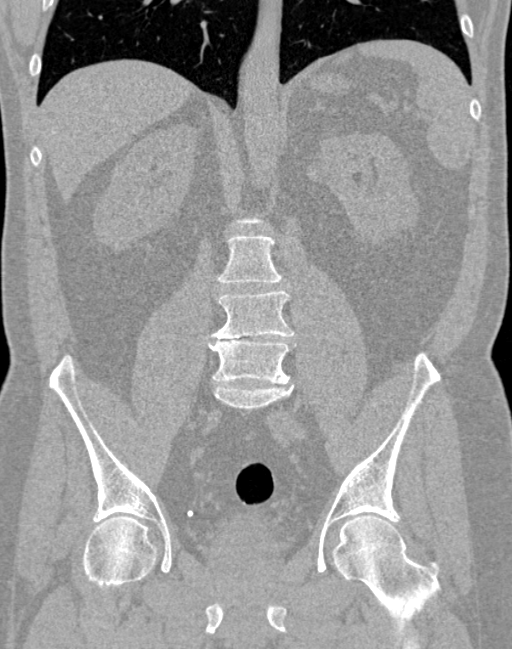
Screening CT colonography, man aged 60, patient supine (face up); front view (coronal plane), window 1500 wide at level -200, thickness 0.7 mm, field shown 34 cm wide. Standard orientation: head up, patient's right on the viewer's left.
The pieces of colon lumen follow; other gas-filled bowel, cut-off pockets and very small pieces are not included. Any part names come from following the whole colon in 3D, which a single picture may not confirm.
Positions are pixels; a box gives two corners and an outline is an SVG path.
The open lumen of the colon shows in one place.
Colonic loop, near the midline, at x1=236 y1=464 x2=272 y2=503: 2.3 cm wide, gas only.